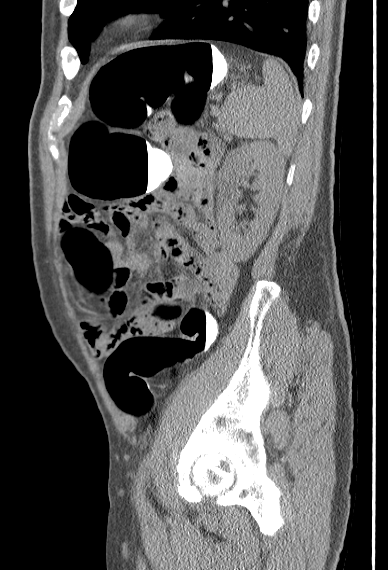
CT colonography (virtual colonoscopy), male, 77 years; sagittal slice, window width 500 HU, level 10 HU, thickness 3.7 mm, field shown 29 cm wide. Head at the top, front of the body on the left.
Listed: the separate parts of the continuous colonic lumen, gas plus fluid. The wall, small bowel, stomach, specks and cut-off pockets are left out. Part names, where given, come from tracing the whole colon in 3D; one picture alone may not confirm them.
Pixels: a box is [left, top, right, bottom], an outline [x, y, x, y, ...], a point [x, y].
The fluid lies against the back wall of the bowel, so the patient is supine.
The plane lies 8 cm left of the midline. 4 separate pieces of colon lumen.
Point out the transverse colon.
[69, 123, 171, 198], 4.4 cm wide, 15% of it is fluid, contrast-tagged, about 1140 HU, up to 21 mm deep, fluid at [144, 143, 171, 192]; splenic flexure running into the transverse colon, outline [192, 43, 213, 45, 227, 69, 221, 80, 206, 89, 200, 109, 189, 121, 180, 119, 175, 110, 177, 98, 197, 82, 187, 68, 183, 49, 181, 83, 175, 90, 170, 88, 156, 106, 139, 95, 137, 99, 150, 111, 138, 123, 112, 123, 95, 111, 91, 86, 110, 62, 140, 48, 184, 47], 3.7 cm wide, about 5% fluid, tagged (1100 HU), up to 14 mm deep, fluid at [209, 45, 227, 88].
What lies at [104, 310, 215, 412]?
Sigmoid colon near the descending colon, 2.7 cm wide, fluid fills about 5%, tagged bright, near 1120 HU, up to 10 mm deep, fluid at [203, 314, 215, 348].
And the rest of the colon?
Sigmoid colon, [64, 231, 110, 287], 2.7 cm wide, filled with gas.